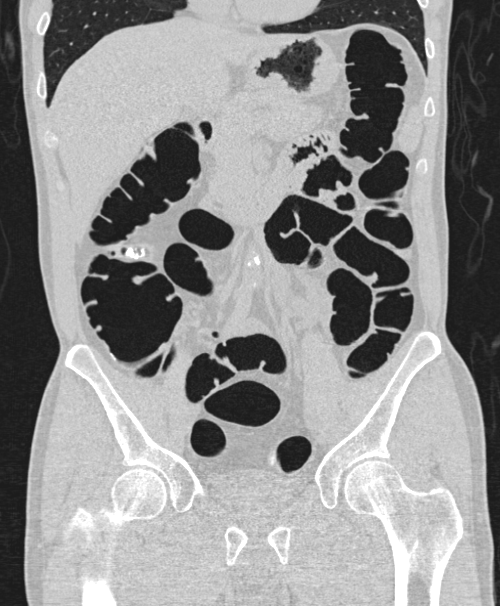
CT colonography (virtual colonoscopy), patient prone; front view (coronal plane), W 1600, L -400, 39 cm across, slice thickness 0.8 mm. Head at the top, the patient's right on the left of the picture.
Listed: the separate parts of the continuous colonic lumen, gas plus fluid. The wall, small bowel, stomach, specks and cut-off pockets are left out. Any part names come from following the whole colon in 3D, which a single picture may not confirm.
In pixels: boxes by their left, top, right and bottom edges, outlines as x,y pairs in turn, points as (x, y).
11 separate pieces of colon lumen.
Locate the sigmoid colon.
On the patient's right, (l=191, t=420, r=224, b=456), 2.5 cm wide, gas only; near the midline, (l=205, t=381, r=279, b=425), 3.4 cm wide, filled with gas; on the patient's left, (l=277, t=436, r=310, b=471), 2.3 cm wide, filled with gas.
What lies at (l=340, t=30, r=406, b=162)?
Descending colon running into the left colic (splenic) flexure, 3.4 cm wide, filled with gas.
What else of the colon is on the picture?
Ascending colon near the cecum, on the patient's right, (l=81, t=255, r=181, b=361), 5.4 cm wide, gas only.
Transverse colon running into the hepatic flexure, on the patient's right, outline (180,123,191,128,191,133,182,131,197,144,199,165,197,176,185,181,189,187,184,196,175,201,164,198,166,209,150,212,147,221,136,224,124,235,125,239,97,243,90,234,93,221,98,216,109,223,113,221,101,213,106,198,119,188,133,200,121,185,122,178,129,174,143,187,142,179,131,170,133,165,146,155,155,162,155,138,167,129,176,130,174,126), 3.2 cm wide, gas only.
Cecum, on the patient's right, outline (160,355,161,358,158,368,153,375,143,376,137,373,138,370,142,369,144,365), 1.0 cm wide, filled with gas.
Junction of the sigmoid and descending colon, on the patient's left, outline (376,330,399,334,399,338,393,344,391,351,385,353,386,359,376,369,368,372,360,371,348,364,347,360,351,353,371,335,377,335,378,332), 2.2 cm wide, gas-filled, no fluid.
Descending colon, on the patient's left, (l=359, t=152, r=408, b=198), 2.5 cm wide, no fluid.
Descending colon, on the patient's left, (l=364, t=210, r=412, b=248), 2.1 cm wide, filled with gas.
Junction of the sigmoid and descending colon, on the patient's left, (l=374, t=288, r=412, b=330), 2.5 cm wide, gas only.